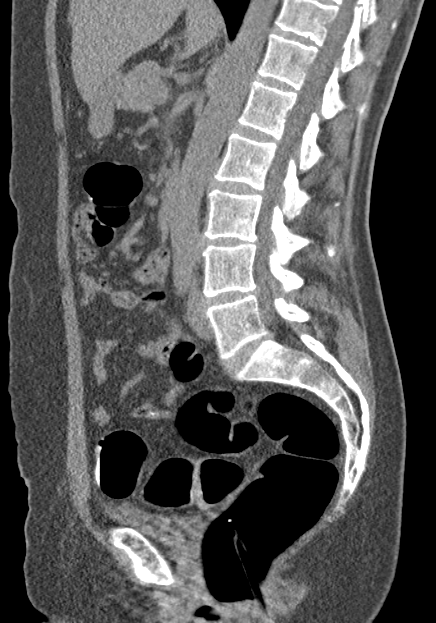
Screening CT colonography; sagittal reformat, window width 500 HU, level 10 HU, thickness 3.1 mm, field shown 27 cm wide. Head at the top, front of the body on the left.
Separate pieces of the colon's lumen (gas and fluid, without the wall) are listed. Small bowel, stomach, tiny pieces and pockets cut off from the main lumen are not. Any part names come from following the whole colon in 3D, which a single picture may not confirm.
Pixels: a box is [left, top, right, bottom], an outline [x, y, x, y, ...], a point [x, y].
Position: prone (lying on the front), as the fluid layers on the anterior side.
The plane lies in the midline. Colon lumen: 9 pieces.
Transverse colon at [85, 164, 140, 202]: 2.4 cm wide, gas-filled, no fluid. Sigmoid colon at [95, 432, 144, 497]: 2.7 cm wide, 10% of it is fluid, near 180 HU, up to 6 mm deep, fluid at [95, 445, 103, 485]. Transverse colon at [98, 209, 126, 224]: 1.0 cm wide, gas only. Sigmoid colon at [146, 459, 190, 504]: 2.3 cm wide, filled with gas. Sigmoid colon at outline [201, 394, 206, 394, 208, 397, 205, 399, 203, 410, 208, 414, 221, 417, 228, 423, 225, 438, 230, 445, 234, 443, 236, 427, 247, 425, 251, 427, 253, 439, 237, 451, 216, 452, 202, 448, 186, 438, 178, 422, 180, 413, 190, 400]: 2.1 cm wide, filled with gas. Sigmoid colon at [202, 461, 240, 502]: 2.0 cm wide, filled with gas. Rectum near the sigmoid colon at outline [280, 455, 330, 464, 336, 473, 332, 493, 311, 525, 268, 560, 262, 576, 236, 526, 237, 519, 234, 516, 229, 520, 231, 548, 249, 596, 220, 599, 207, 577, 207, 537, 214, 523, 235, 506, 253, 482, 265, 479, 265, 464]: 4.2 cm wide, gas-filled, no fluid. Sigmoid colon at [212, 394, 232, 408]: 0.8 cm wide, gas-filled, no fluid. Sigmoid colon near the rectum at [260, 394, 337, 457]: 2.6 cm wide, gas-filled, no fluid.